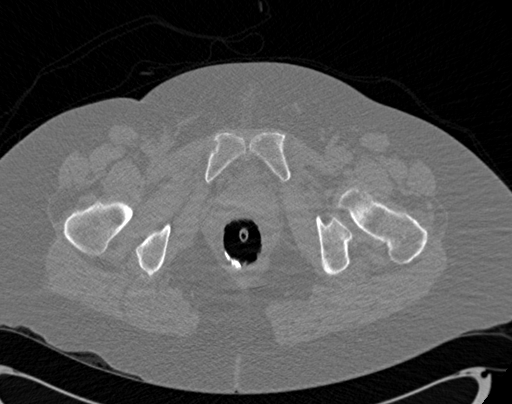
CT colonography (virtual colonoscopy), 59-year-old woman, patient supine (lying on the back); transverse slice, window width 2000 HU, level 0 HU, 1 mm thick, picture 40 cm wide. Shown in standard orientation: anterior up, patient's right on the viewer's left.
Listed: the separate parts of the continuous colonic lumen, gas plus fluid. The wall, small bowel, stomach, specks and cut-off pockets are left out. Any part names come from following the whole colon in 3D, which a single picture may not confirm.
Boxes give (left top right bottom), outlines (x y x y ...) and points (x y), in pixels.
Level: about 17 cm below the top of the iliac crests. Colon lumen: one piece.
| Part | Side | Place | Width | Content |
| --- | --- | --- | --- | --- |
| rectum | near the midline | (224 221 260 262) | 2.8 cm | gas, with bright residue at its wall |